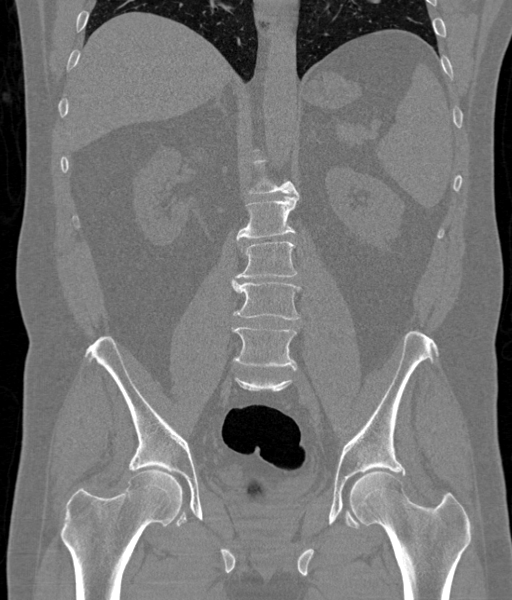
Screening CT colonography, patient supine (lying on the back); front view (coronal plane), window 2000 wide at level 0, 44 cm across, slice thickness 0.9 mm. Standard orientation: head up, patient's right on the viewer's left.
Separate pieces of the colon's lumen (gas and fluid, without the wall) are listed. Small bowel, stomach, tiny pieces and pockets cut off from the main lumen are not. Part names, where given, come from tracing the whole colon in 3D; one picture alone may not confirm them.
Positions are pixels; a box gives two corners and an outline is an SVG path.
The open lumen of the colon shows in one place.
1. Sigmoid colon near the rectum, across the midline: x1=222 y1=405 x2=303 y2=468; 3.7 cm wide; gas only.